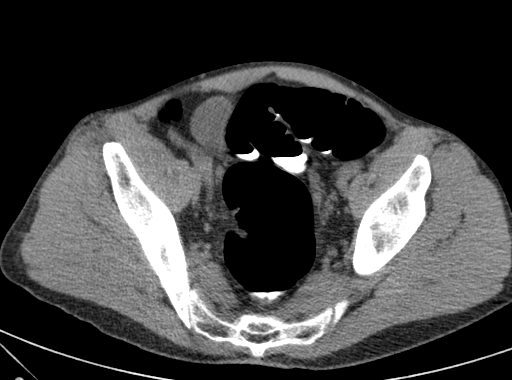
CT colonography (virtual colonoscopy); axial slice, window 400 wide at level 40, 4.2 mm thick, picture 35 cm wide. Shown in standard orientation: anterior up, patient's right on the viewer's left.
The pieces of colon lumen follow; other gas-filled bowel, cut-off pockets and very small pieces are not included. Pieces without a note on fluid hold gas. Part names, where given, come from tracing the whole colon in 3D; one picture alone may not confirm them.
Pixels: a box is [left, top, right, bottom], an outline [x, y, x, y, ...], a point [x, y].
Patient supine: fluid settles along the posterior wall.
Level: about 11 cm below the iliac crests. 2 separate pieces of colon lumen.
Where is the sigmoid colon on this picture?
On the patient's left, outline [258, 85, 274, 85, 278, 90, 294, 92, 326, 92, 342, 97, 345, 109, 352, 100, 375, 116, 382, 134, 359, 153, 338, 155, 333, 146, 315, 147, 314, 134, 300, 137, 283, 112, 268, 103, 265, 111, 272, 116, 269, 122, 282, 126, 282, 135, 298, 144, 301, 169, 288, 171, 275, 163, 271, 154, 260, 150, 254, 160, 246, 161, 238, 156, 228, 137, 244, 96], 3.2 cm wide, fluid fills about 5%, tagged (810 HU), up to 14 mm deep, fluid at [238, 149, 259, 161] and [272, 153, 301, 172].
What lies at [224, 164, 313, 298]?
Rectosigmoid region, 4.5 cm wide, a little fluid, contrast-tagged, about 230 HU, up to 8 mm deep, fluid at [251, 288, 282, 298].